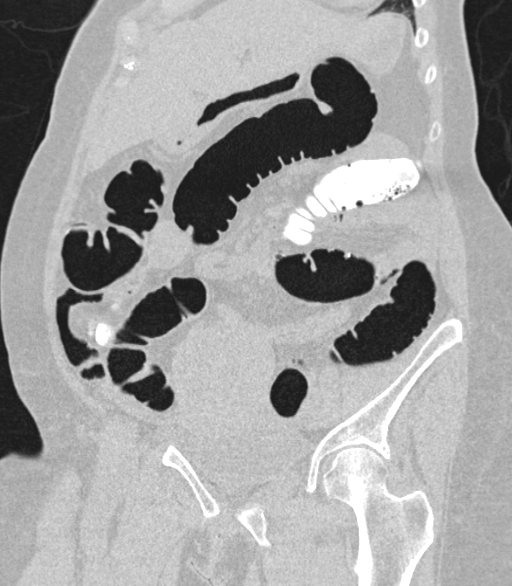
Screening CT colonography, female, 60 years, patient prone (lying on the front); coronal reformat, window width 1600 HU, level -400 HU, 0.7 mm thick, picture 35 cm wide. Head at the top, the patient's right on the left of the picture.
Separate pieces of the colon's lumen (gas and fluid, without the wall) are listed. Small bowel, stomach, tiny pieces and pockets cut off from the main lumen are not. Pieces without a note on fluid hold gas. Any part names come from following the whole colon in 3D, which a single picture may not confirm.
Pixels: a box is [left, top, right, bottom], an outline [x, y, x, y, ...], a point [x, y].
The open lumen of the colon shows in 12 places.
1. Colon, on the patient's right: [62, 227, 141, 289]; 2.8 cm wide.
2. Colon, on the patient's right: [93, 323, 111, 343]; 1.1 cm wide; fluid-filled, almost no gas, tagged bright, near 960 HU.
3. Colon, on the patient's right: outline [138, 160, 145, 161, 154, 171, 159, 172, 162, 179, 159, 185, 161, 204, 149, 198, 147, 203, 152, 207, 143, 209, 144, 213, 155, 213, 156, 219, 152, 227, 142, 229, 140, 235, 130, 227, 109, 220, 109, 214, 115, 214, 116, 211, 105, 200, 111, 181, 121, 172, 131, 174, 131, 167]; 2.8 cm wide.
4. Colon, on the patient's right: [108, 349, 144, 383]; 1.9 cm wide.
5. Colon, on the patient's right: outline [173, 278, 195, 278, 199, 281, 205, 291, 202, 307, 193, 312, 177, 301, 181, 311, 180, 321, 163, 334, 148, 336, 136, 332, 135, 335, 146, 343, 144, 344, 122, 341, 117, 335, 125, 329, 136, 306, 149, 294, 163, 287, 171, 292]; 2.7 cm wide.
6. Colon, on the patient's right: outline [154, 367, 158, 367, 158, 370, 164, 377, 164, 383, 161, 388, 164, 389, 169, 387, 172, 393, 170, 405, 163, 410, 151, 407, 148, 399, 142, 401, 133, 393, 128, 392, 123, 388, 126, 384, 132, 384, 133, 382, 140, 381, 152, 375, 157, 371]; 1.6 cm wide.
7. Colon, across the midline: outline [334, 57, 351, 64, 374, 96, 376, 111, 365, 137, 356, 144, 347, 144, 340, 152, 332, 148, 331, 155, 305, 157, 300, 150, 300, 158, 291, 156, 287, 164, 278, 155, 279, 169, 270, 169, 264, 177, 257, 172, 258, 183, 245, 184, 249, 189, 245, 197, 236, 200, 227, 195, 235, 212, 225, 220, 227, 227, 223, 231, 215, 230, 217, 239, 195, 241, 191, 224, 184, 229, 177, 224, 173, 202, 196, 161, 244, 120, 260, 118, 279, 104, 311, 99, 322, 115, 331, 113, 332, 106, 315, 94, 311, 78, 320, 64, 325, 66]; 3.5 cm wide.
8. Colon, near the midline: [271, 370, 306, 415]; 2.2 cm wide.
9. Colon, on the patient's left: [276, 249, 373, 301]; 2.8 cm wide.
10. Colon, near the midline: [284, 208, 314, 243]; 1.7 cm wide; filled with fluid, tagged bright, near 960 HU.
11. Colon, on the patient's left: outline [367, 159, 416, 161, 419, 177, 416, 184, 400, 196, 379, 203, 327, 211, 322, 217, 310, 210, 307, 200, 313, 196, 314, 188, 324, 175, 338, 167]; 3.0 cm wide; filled with fluid, tagged (640 HU).
12. Colon, on the patient's left: outline [411, 262, 424, 264, 433, 283, 433, 310, 428, 313, 425, 327, 403, 349, 392, 350, 388, 358, 358, 364, 346, 362, 336, 348, 336, 339, 348, 331, 357, 339, 357, 324, 377, 306, 395, 302, 391, 291, 397, 286, 404, 267]; 3.1 cm wide.